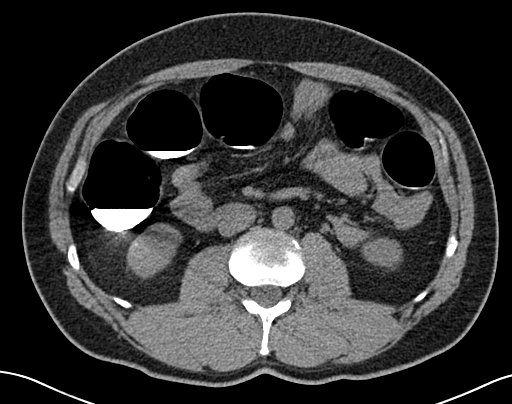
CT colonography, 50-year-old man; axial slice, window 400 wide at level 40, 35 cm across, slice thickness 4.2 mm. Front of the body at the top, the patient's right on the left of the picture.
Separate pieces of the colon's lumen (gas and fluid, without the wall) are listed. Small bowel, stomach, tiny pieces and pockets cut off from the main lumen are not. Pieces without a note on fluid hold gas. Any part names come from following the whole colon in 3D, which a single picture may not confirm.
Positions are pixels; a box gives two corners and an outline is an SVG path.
Position: supine, as the fluid layers on the back side.
The slice lies about 7 cm above the iliac crests. Colon lumen: 5 pieces.
Ascending colon, on the patient's right, at x1=84 y1=141 x2=157 y2=230: 4.2 cm wide, about 20% fluid, tagged bright, near 1410 HU, up to 17 mm deep, fluid at x1=92 y1=206 x2=151 y2=230. Transverse colon, on the patient's right, at x1=128 y1=94 x2=200 y2=158: 4.0 cm wide, about 10% fluid, tagged (1380 HU), up to 7 mm deep, fluid at x1=150 y1=149 x2=192 y2=158. Transverse colon, near the midline, at x1=204 y1=74 x2=281 y2=148: 4.3 cm wide, almost all gas. Transverse colon, on the patient's left, at x1=333 y1=93 x2=400 y2=144: 2.9 cm wide. Descending colon, on the patient's left, at x1=383 y1=134 x2=433 y2=185: 3.2 cm wide.